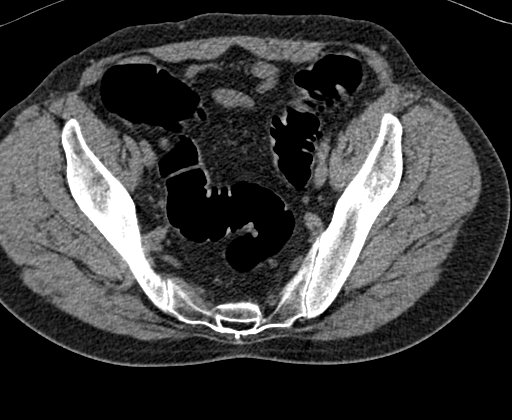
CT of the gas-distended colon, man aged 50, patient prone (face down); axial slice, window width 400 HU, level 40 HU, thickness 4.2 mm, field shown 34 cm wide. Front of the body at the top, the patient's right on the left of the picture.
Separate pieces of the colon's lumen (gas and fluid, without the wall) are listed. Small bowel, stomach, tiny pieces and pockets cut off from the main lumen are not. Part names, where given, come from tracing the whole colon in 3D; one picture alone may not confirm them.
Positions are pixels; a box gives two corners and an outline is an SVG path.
Level: about 10 cm below the iliac crests. The open lumen of the colon shows in 5 places.
1. Cecum, on the patient's right: x1=103 y1=65 x2=194 y2=127; 3.4 cm wide; gas-filled, no fluid.
2. Sigmoid colon, on the patient's right: outline M183 143L190 144L194 147L196 155L195 162H190L163 174L161 170V162L168 156L175 153Z; 1.2 cm wide; filled with gas.
3. Sigmoid colon near the rectum, near the midline: outline M194 171L202 173L201 187L208 200L214 190L218 197L225 191L231 199L232 189L239 184L271 193L292 219L285 239L275 249L241 267L232 262L229 252L234 242L247 235L253 241L258 238L260 230L254 220L233 230L228 224L215 239L209 235L202 239L185 235L169 217L168 181Z; 2.7 cm wide; gas-filled, no fluid.
4. Sigmoid colon, near the midline: outline M291 112L308 114L317 121L315 131L310 134L313 139L307 135L303 138L312 149L305 145L297 147L299 152L310 156V161L306 166L309 174L299 187L291 181L280 166L281 156L275 149L277 138L271 131L277 129L273 122L275 117L286 128L289 125Z; 1.7 cm wide; no fluid.
5. Sigmoid colon, on the patient's left: outline M329 56L345 57L354 61L358 68V80L351 85L335 81L331 87L335 95H329L321 87L308 88L297 83L296 77L299 73H311L319 62Z; 1.7 cm wide; filled with gas.